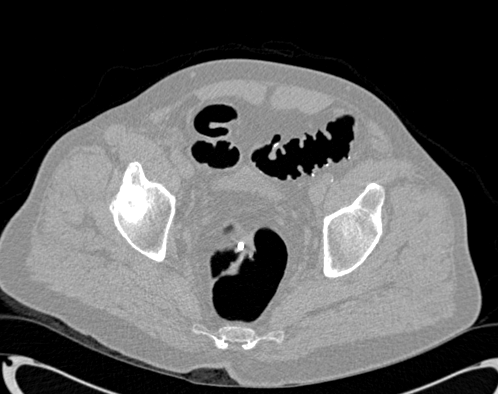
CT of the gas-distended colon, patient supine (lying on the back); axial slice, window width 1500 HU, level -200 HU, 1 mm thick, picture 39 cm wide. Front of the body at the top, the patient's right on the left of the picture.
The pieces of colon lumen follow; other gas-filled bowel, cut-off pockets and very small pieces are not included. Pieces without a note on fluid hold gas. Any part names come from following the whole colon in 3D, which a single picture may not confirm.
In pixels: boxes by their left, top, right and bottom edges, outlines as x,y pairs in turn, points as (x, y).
Level: about 12 cm below the iliac crests. 3 separate pieces of colon lumen.
1. Rectum: outline (230,251,232,251,236,255,235,259,231,260,226,268,223,268,218,274,213,276,211,266,212,257,217,252,222,254,223,252); 1.2 cm wide.
2. Rectum near the sigmoid colon, near the midline: outline (260,229,274,232,285,246,282,276,257,317,248,321,228,319,215,308,214,285,221,277,237,275,245,259,255,259,254,239); 3.6 cm wide.
3. Sigmoid colon, on the patient's left: outline (345,116,353,119,353,137,348,142,346,157,344,155,334,161,328,156,320,167,314,163,310,173,298,164,296,169,300,174,293,178,288,173,284,179,265,173,252,160,253,153,268,146,275,135,279,135,279,139,271,144,267,154,271,161,277,158,278,149,282,155,286,154,283,146,292,139,298,139,298,146,303,148,306,134,315,141,319,131,329,141,332,135,327,130,328,124); 1.8 cm wide; gas, with bright residue at its wall.